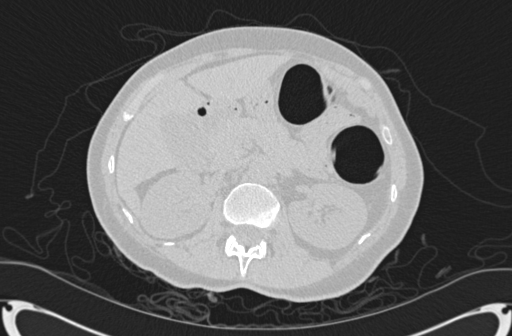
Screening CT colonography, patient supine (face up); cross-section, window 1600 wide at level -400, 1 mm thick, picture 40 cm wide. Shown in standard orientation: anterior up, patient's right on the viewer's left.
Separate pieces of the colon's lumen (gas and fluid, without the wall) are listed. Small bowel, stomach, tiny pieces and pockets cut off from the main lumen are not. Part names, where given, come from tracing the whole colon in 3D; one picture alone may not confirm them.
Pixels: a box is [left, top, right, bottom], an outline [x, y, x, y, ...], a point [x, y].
The slice lies about 9 cm above the iliac crests. The open lumen of the colon shows in 2 places.
| Part | Side | Place | Width | Content |
| --- | --- | --- | --- | --- |
| transverse colon near the left colic (splenic) flexure | on the patient's left | [279, 64, 324, 123] | 3.4 cm | no fluid |
| descending colon near the left colic (splenic) flexure | on the patient's left | [332, 126, 383, 182] | 3.6 cm | no fluid |